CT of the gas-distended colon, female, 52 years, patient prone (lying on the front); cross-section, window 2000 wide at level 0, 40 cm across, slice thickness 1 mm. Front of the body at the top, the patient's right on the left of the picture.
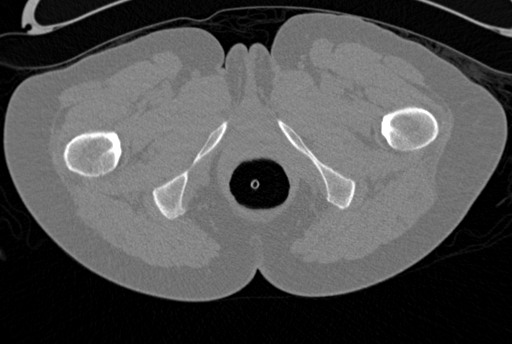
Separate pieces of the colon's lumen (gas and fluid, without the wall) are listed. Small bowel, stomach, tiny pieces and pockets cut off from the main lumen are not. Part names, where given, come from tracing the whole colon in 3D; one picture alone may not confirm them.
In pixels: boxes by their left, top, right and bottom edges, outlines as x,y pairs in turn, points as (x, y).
Height: about 20 cm below the top of the iliac crests. Colon lumen: one piece.
1. Rectum, near the midline: (l=230, t=160, r=288, b=207); 3.7 cm wide; gas-filled, no fluid.